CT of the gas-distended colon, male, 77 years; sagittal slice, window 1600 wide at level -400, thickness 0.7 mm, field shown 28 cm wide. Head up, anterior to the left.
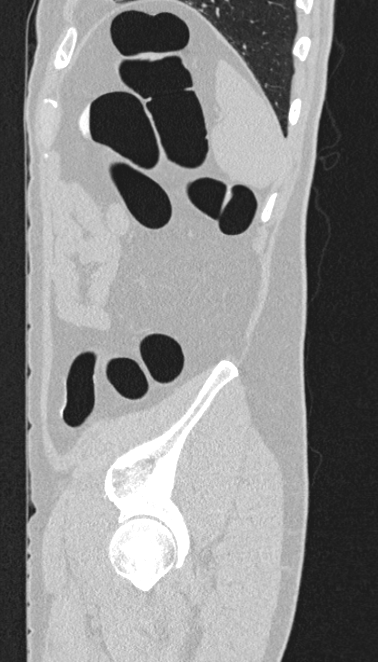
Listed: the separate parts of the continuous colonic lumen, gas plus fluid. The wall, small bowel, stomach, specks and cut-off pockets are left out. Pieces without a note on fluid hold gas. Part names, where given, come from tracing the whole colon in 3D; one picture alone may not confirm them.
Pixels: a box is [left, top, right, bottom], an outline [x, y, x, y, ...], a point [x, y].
Patient prone: fluid settles along the front wall.
The plane lies 10 cm left of the midline. The open lumen of the colon shows in 8 places.
1. Colon: [64, 353, 94, 426]; 1.9 cm wide.
2. Colon: outline [115, 92, 134, 96, 142, 106, 157, 147, 157, 160, 150, 167, 141, 166, 105, 143, 90, 140, 82, 134, 79, 121, 85, 108, 97, 98]; 4.0 cm wide; about 10% fluid, tagged (370 HU), up to 12 mm deep, fluid at [79, 106, 94, 140].
3. Colon: [107, 358, 147, 398]; 2.3 cm wide.
4. Colon: [111, 11, 188, 55]; 3.1 cm wide.
5. Colon: outline [116, 164, 124, 164, 136, 170, 155, 182, 165, 193, 170, 205, 170, 216, 165, 223, 158, 228, 150, 228, 132, 214, 112, 176, 111, 168]; 2.9 cm wide.
6. Colon: outline [172, 56, 178, 57, 189, 73, 191, 85, 183, 90, 195, 95, 206, 133, 203, 160, 192, 167, 168, 157, 146, 105, 152, 97, 143, 97, 120, 73, 125, 60, 155, 61]; 3.5 cm wide.
7. Colon: [141, 334, 183, 382]; 2.8 cm wide.
8. Colon: outline [204, 178, 225, 185, 219, 209, 220, 215, 231, 200, 235, 185, 242, 185, 252, 193, 256, 205, 253, 216, 243, 231, 233, 234, 223, 232, 218, 218, 208, 215, 192, 202, 188, 193, 190, 184]; 2.4 cm wide.